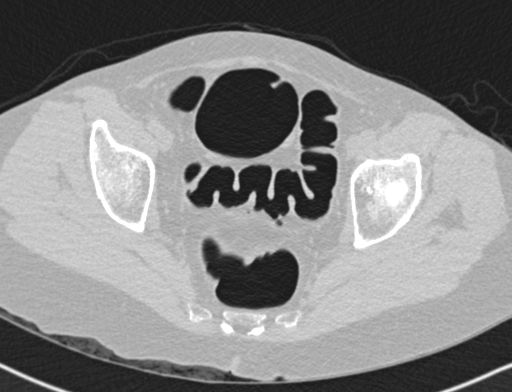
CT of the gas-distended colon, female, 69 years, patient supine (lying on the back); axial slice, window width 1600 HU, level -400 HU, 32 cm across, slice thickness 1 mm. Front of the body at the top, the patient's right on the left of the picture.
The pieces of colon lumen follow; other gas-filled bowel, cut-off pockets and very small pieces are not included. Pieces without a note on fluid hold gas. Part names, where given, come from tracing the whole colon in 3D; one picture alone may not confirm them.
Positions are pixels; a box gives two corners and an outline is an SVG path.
Level: about 10 cm below the iliac crests. The open lumen of the colon shows in 6 places.
Upper cecum or lowest ascending colon, on the patient's right, at x1=171 y1=77 x2=203 y2=110: 1.5 cm wide. Sigmoid colon, on the patient's right, at x1=185 y1=164 x2=199 y2=180: 0.7 cm wide. Sigmoid colon, across the midline, at outline M305 152L328 154L336 164L327 209L315 218L297 213L291 193L286 197L287 211L279 212L274 218L263 207L255 208L254 189L246 200L229 206L219 201L218 189L213 191L209 205H197L189 197L211 167L230 168L231 188L237 192L242 170L267 166L270 178L266 196L270 201L275 195L277 173L287 169L297 174L305 196L312 200L315 194L303 171L313 172L317 168L301 161Z: 1.5 cm wide. Cecum, near the midline, at x1=196 y1=69 x2=297 y2=156: 5.1 cm wide. Rectosigmoid region, near the midline, at x1=204 y1=241 x2=297 y2=307: 3.1 cm wide. Sigmoid colon, on the patient's left, at x1=301 y1=91 x2=336 y2=148: 1.7 cm wide.
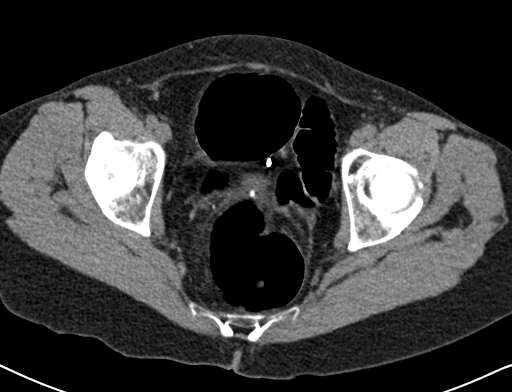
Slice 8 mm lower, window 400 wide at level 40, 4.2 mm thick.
Colon lumen: 5 pieces.
Cecum, near the midline, at x1=196 y1=76 x2=299 y2=157: 5.0 cm wide. Rectum near the sigmoid colon, near the midline, at outline M243 211L257 222L258 240L270 236L284 238L299 254L302 263L299 284L282 303L260 308L246 305L249 297L266 292L262 271L242 282H229L218 276L217 233L228 217Z: 3.0 cm wide. Sigmoid colon, near the midline, at outline M289 173L298 180L303 198L302 200L290 195L285 197L281 193V181Z: 1.1 cm wide. Sigmoid colon, on the patient's left, at x1=294 y1=102 x2=335 y2=166: 2.1 cm wide. Sigmoid colon, on the patient's left, at x1=303 y1=173 x2=329 y2=196: 1.2 cm wide.
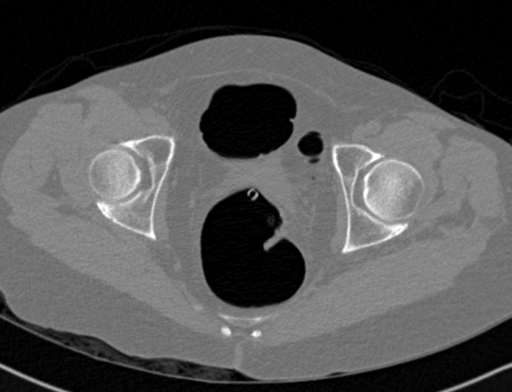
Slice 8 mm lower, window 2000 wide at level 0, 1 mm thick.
The open lumen of the colon shows in 3 places.
Cecum, near the midline, at x1=200 y1=84 x2=295 y2=156: 4.3 cm wide. Rectum, near the midline, at x1=201 y1=189 x2=304 y2=306: 4.0 cm wide. Sigmoid colon, on the patient's left, at x1=298 y1=132 x2=321 y2=154: 1.2 cm wide.